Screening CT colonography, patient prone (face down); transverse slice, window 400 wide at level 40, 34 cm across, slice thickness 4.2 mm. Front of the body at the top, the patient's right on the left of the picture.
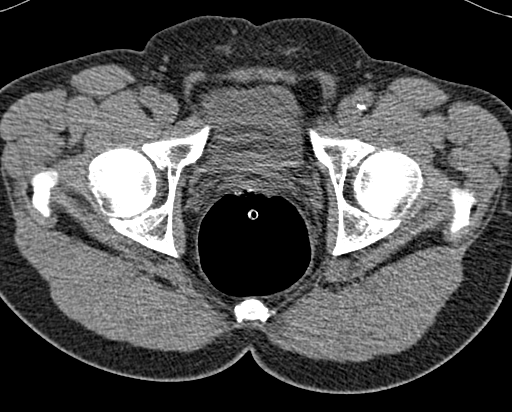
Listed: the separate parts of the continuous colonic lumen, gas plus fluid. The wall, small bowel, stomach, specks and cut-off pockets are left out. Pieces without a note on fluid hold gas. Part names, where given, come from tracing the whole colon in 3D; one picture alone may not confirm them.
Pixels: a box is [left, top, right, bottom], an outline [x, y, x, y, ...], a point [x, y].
Level: about 14 cm below the top of the iliac crests. Colon lumen: one piece.
Rectum, across the midline, at [199, 196, 309, 294]: 6.3 cm wide.
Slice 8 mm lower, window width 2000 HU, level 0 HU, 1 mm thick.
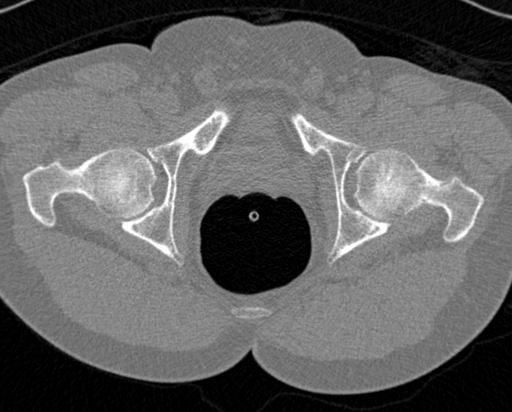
One piece of colon lumen.
Rectum, across the midline, at [200, 193, 310, 293]: 6.3 cm wide.
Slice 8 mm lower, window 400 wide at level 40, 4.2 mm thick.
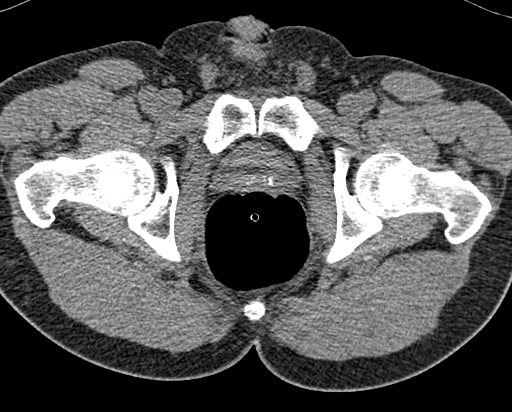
One piece of colon lumen.
Rectum, across the midline, at [208, 194, 306, 287]: 5.8 cm wide.